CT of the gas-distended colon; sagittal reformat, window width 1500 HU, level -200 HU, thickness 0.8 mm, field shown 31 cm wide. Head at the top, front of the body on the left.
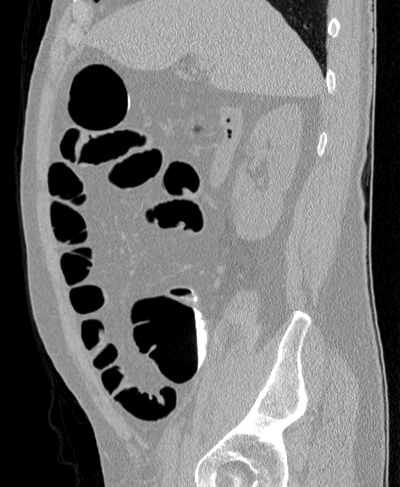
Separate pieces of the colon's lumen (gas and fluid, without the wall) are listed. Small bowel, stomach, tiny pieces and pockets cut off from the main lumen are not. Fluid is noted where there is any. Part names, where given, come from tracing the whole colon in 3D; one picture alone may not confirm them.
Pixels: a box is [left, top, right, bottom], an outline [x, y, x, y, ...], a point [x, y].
Position: supine (lying on the back), as the fluid layers on the back side.
The plane lies 6 cm right of the midline. The open lumen of the colon shows in 2 places.
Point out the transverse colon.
[68, 64, 130, 129], 4.4 cm wide, a trace of fluid.
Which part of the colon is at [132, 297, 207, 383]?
Cecum near the ascending colon, 4.1 cm wide, about 10% fluid, contrast-tagged, about 900 HU, up to 12 mm deep, fluid at [192, 307, 207, 368].